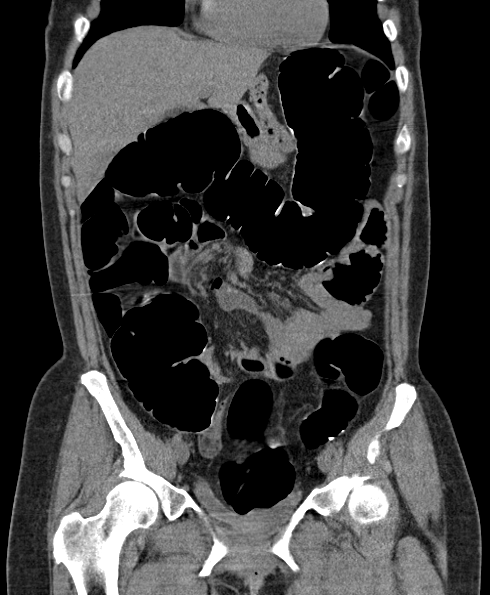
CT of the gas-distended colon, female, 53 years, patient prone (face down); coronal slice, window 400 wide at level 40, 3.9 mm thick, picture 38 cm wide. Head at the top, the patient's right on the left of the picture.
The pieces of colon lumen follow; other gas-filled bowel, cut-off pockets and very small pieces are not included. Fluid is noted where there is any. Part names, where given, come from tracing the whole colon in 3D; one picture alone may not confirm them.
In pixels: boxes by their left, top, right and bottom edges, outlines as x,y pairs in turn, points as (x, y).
9 separate pieces of colon lumen.
| Part | Side | Place | Width | Content |
| --- | --- | --- | --- | --- |
| transverse colon running into the hepatic flexure | across the midline | outline (309,50,341,57,328,81,345,70,358,80,359,112,348,119,362,123,370,145,369,160,362,164,368,184,363,196,352,199,360,207,358,220,333,253,327,249,322,259,296,267,260,257,247,243,243,223,237,227,228,221,229,213,223,218,210,210,206,198,215,168,199,191,189,191,178,179,167,193,131,194,110,182,111,164,128,145,139,145,140,135,146,147,148,130,185,114,216,112,228,120,239,146,222,181,247,163,248,180,258,171,266,178,263,189,272,181,281,190,273,220,287,203,303,218,316,215,314,207,294,197,302,136,288,123,279,85,288,57) | 5.2 cm | gas-filled; some tagged residue lies along the wall |
| cecum near the ascending colon | on the patient's right | outline (161,296,191,304,195,315,190,321,200,325,205,333,200,351,176,358,165,369,169,372,179,365,196,362,215,384,209,422,201,429,187,429,159,419,154,414,155,407,148,409,131,387,145,377,124,375,114,356,112,341,119,330,131,338,137,334,134,328,124,325,125,316) | 4.5 cm | gas, with bright residue at its wall |
| sigmoid colon | near the midline | (l=223, t=467, r=239, b=500) | 1.2 cm | gas |
| sigmoid colon | near the midline | (l=228, t=382, r=269, b=432) | 2.5 cm | gas |
| sigmoid colon | near the midline | outline (265,453,278,454,291,466,293,479,290,490,271,505,254,506,245,512,239,512,235,509,235,505,254,476,251,475,253,466,247,463) | 3.1 cm | a trace of fluid |
| sigmoid colon | on the patient's left | outline (337,392,343,393,353,401,355,406,353,413,349,418,343,418,345,424,342,428,323,440,317,441,312,446,304,437,304,427,314,414,324,408,326,397) | 2.1 cm | gas |
| sigmoid colon near the descending colon | on the patient's left | (l=318, t=336, r=381, b=392) | 3.1 cm | gas |
| left colic (splenic) flexure | on the patient's left | (l=364, t=63, r=386, b=90) | 1.6 cm | gas |
| descending colon running into the left colic (splenic) flexure | on the patient's left | (l=372, t=83, r=396, b=115) | 1.8 cm | gas |